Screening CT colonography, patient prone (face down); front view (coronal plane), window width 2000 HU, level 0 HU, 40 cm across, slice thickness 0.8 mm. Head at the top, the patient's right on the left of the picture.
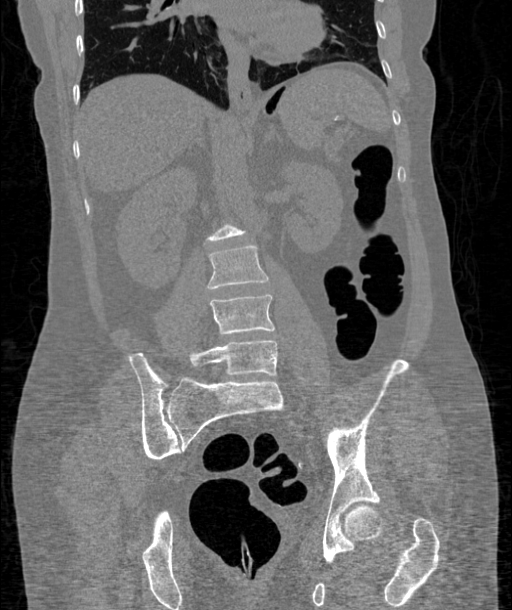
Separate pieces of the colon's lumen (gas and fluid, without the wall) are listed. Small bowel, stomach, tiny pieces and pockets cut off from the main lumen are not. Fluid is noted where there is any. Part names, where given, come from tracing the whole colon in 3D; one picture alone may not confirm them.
In pixels: boxes by their left, top, right and bottom edges, outlines as x,y pairs in turn, points as (x, y).
7 separate pieces of colon lumen.
| Part | Side | Place | Width | Content |
| --- | --- | --- | --- | --- |
| rectum | across the midline | outline (221,479,245,485,249,505,270,519,279,533,276,550,255,569,252,578,255,561,242,533,239,535,242,570,208,547,191,524,190,504,195,491,203,483) | 4.7 cm | gas-filled; some tagged residue lies along the wall |
| sigmoid colon | near the midline | (l=203, t=434, r=248, b=470) | 2.6 cm | gas |
| sigmoid colon | near the midline | (l=254, t=434, r=277, b=466) | 1.7 cm | gas |
| sigmoid colon | on the patient's left | outline (282,453,285,454,287,460,294,466,296,473,293,477,283,479,281,486,283,488,288,487,298,481,305,487,306,491,300,501,284,505,274,502,259,484,261,480,274,477,283,470,278,465,262,471,263,467,273,462) | 1.4 cm | gas |
| descending colon near the sigmoid colon | on the patient's left | outline (334,267,349,271,351,277,347,284,354,287,354,299,364,302,375,319,372,342,360,357,346,357,336,341,338,320,345,319,348,314,338,314,336,307,329,302,325,275) | 2.8 cm | gas |
| descending colon near the left colic (splenic) flexure | on the patient's left | (l=352, t=145, r=391, b=226) | 2.6 cm | gas |
| transverse colon | on the patient's left | (l=360, t=235, r=403, b=314) | 2.5 cm | gas |